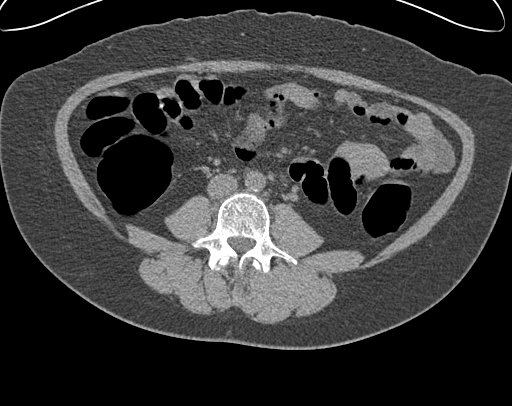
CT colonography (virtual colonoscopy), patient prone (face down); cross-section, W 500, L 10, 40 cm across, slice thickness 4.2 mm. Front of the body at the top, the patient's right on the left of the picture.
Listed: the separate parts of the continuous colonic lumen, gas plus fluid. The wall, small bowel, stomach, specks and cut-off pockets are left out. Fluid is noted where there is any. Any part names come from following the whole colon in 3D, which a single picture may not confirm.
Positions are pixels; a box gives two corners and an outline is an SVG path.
The slice lies about 2 cm above the iliac crests. The open lumen of the colon shows in 4 places.
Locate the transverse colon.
On the patient's right, outline M116 118L126 119L131 124L113 141L103 145L96 154L87 152L82 143L86 132L96 123Z, 1.8 cm wide; on the patient's right, outline M114 92H117L122 95L121 97L125 100V103L120 108L99 116L90 115L88 108L90 103L94 99L104 98Z, 1.4 cm wide, 15% of it is fluid, up to 5 mm deep, fluid at x1=107 y1=92 x2=122 y2=98.
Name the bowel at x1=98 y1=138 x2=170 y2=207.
Ascending colon, 4.0 cm wide.
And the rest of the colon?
Descending colon, on the patient's left, x1=363 y1=185 x2=408 y2=233, 2.8 cm wide.
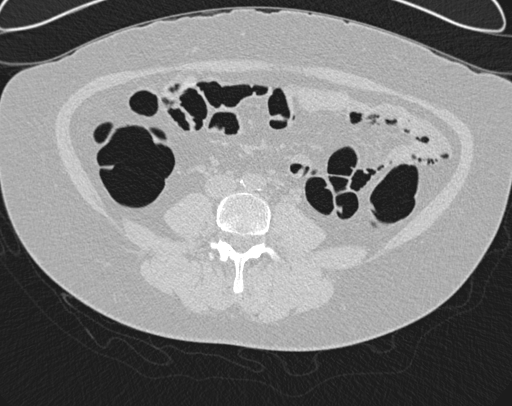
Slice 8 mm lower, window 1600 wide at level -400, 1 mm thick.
3 separate pieces of colon lumen.
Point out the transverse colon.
On the patient's right, x1=94 y1=123 x2=110 y2=142, 1.0 cm wide.
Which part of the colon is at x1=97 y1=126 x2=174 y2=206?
Ascending colon, 4.1 cm wide.
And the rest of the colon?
Descending colon, on the patient's left, x1=371 y1=163 x2=417 y2=222, 3.1 cm wide.
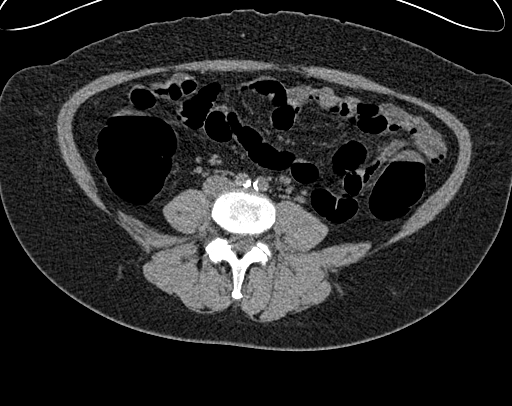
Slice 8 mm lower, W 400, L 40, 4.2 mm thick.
The open lumen of the colon shows in 2 places.
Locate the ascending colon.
On the patient's right, x1=97 y1=112 x2=175 y2=200, 4.6 cm wide, almost all gas.
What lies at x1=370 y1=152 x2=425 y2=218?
Descending colon near the sigmoid colon, 3.2 cm wide, fluid fills about 10%, untagged (30 HU), up to 9 mm deep, fluid at x1=406 y1=152 x2=421 y2=163 and x1=389 y1=154 x2=404 y2=164.